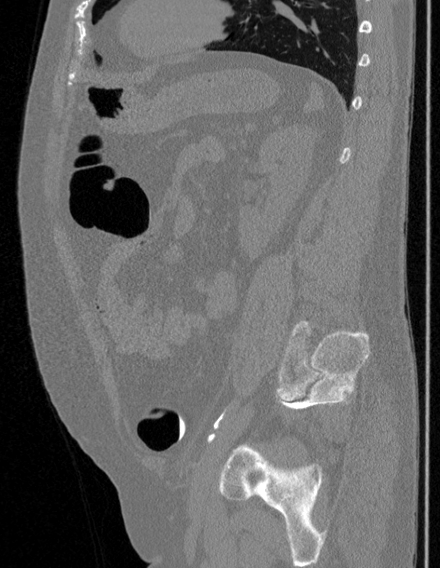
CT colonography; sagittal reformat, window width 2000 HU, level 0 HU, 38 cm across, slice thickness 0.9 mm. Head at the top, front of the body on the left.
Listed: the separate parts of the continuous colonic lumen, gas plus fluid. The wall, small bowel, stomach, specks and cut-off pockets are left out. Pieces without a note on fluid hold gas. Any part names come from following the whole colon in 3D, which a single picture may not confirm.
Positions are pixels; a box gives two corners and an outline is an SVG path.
Position: supine (lying on the back), as the fluid layers on the back side.
The plane lies 6 cm left of the midline. 4 separate pieces of colon lumen.
1. Colonic loop: x1=70 y1=166 x2=148 y2=237; 4.1 cm wide.
2. Colonic loop: x1=75 y1=155 x2=99 y2=167; 0.8 cm wide.
3. Colonic loop: x1=80 y1=137 x2=99 y2=151; 1.2 cm wide.
4. Colonic loop: x1=138 y1=412 x2=184 y2=450; 2.6 cm wide; about 10% fluid, tagged bright, near 1010 HU, up to 7 mm deep, fluid at x1=177 y1=415 x2=184 y2=439.